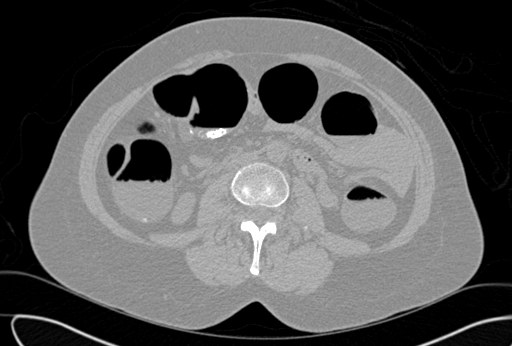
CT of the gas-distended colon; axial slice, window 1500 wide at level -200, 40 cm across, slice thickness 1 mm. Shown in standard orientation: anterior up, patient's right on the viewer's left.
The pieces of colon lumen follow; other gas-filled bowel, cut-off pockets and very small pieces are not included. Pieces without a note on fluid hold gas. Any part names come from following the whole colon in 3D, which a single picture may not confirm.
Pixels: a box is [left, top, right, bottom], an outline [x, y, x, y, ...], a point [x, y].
Patient supine (face up): fluid settles along the back wall.
Height: about 3 cm above the iliac crests. Colon lumen: 6 pieces.
Ascending colon, on the patient's right, at [108, 145, 124, 174]: 1.2 cm wide. Ascending colon near the right colic (hepatic) flexure, on the patient's right, at [114, 140, 172, 222]: 4.4 cm wide, about 55% fluid, untagged (20 HU), up to 35 mm deep, fluid at [114, 178, 172, 222]. Cecum, on the patient's right, at outline [212, 64, 233, 69, 246, 91, 246, 105, 238, 121, 218, 137, 199, 133, 190, 122, 200, 113, 195, 95, 187, 114, 180, 116, 162, 108, 153, 92, 156, 85, 170, 77, 189, 76]: 3.9 cm wide, 5% of it is fluid, tagged bright, near 560 HU, up to 9 mm deep, fluid at [194, 126, 231, 137]. Transverse colon, near the midline, at [258, 63, 317, 122]: 4.3 cm wide. Transverse colon, on the patient's left, at [321, 92, 376, 153]: 3.9 cm wide, 25% of it is fluid, not tagged, about 30 HU, up to 16 mm deep, fluid at [326, 133, 371, 153]. Descending colon, on the patient's left, at [346, 187, 393, 231]: 3.1 cm wide, fluid fills about 85%, untagged (20 HU), up to 30 mm deep, fluid at [346, 193, 393, 231].